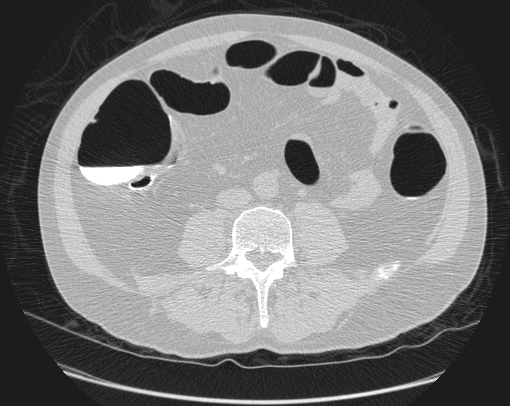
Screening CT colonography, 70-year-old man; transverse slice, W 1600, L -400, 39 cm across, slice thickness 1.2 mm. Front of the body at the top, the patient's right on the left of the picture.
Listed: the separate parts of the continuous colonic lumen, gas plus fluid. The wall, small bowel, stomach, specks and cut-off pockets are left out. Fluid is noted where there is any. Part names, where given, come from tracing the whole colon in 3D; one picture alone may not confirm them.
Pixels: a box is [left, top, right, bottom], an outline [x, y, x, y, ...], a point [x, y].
The fluid lies against the posterior wall of the bowel, so the patient is supine.
Height: at the top of the iliac crests. Colon lumen: 2 pieces.
Cecum, on the patient's right, at [78, 80, 170, 184]: 5.7 cm wide, 15% of it is fluid, contrast-tagged, about 1070 HU, up to 16 mm deep, fluid at [81, 164, 150, 184]. Descending colon near the sigmoid colon, on the patient's left, at [390, 133, 445, 198]: 3.9 cm wide.
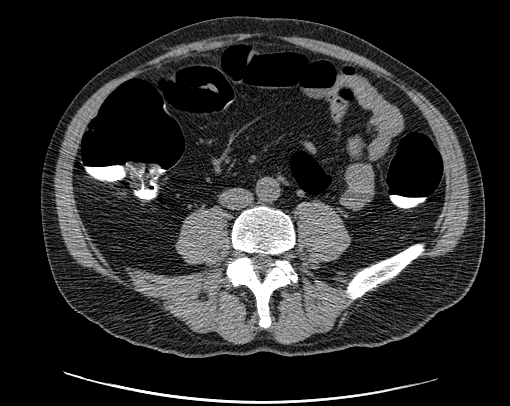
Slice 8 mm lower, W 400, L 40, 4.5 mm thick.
4 separate pieces of colon lumen.
Cecum, on the patient's right, at outline [89, 132, 97, 143, 104, 149, 104, 153, 108, 156, 112, 164, 116, 166, 115, 178, 101, 178, 93, 174, 87, 168, 88, 164, 84, 159, 83, 145, 86, 137, 90, 134]: 1.8 cm wide, about 40% fluid, contrast-tagged, about 1120 HU, up to 13 mm deep, fluid at [87, 163, 116, 179]. Cecum, on the patient's right, at [95, 118, 105, 141]: 0.4 cm wide. Cecum, on the patient's right, at outline [132, 80, 153, 88, 161, 99, 159, 108, 179, 129, 182, 149, 177, 159, 163, 170, 158, 161, 126, 156, 111, 139, 100, 117, 106, 100]: 4.5 cm wide. Descending colon near the sigmoid colon, on the patient's left, at [388, 134, 441, 207]: 3.8 cm wide, fluid fills about 10%, tagged bright, near 1010 HU, up to 12 mm deep, fluid at [391, 192, 425, 207].
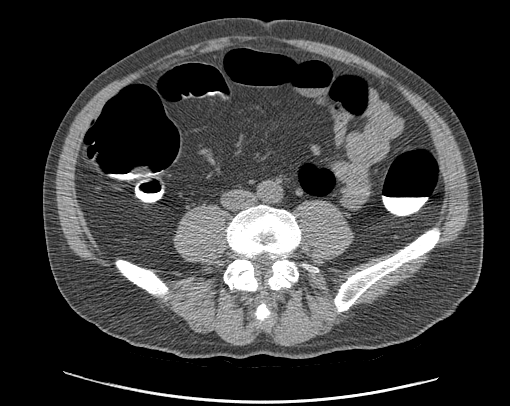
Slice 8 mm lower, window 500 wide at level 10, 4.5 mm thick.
2 separate pieces of colon lumen.
Cecum, on the patient's right, at outline [145, 88, 157, 96, 164, 117, 177, 133, 176, 153, 159, 170, 145, 163, 141, 178, 111, 176, 103, 168, 102, 154, 96, 146, 90, 156, 90, 148, 97, 142, 95, 138, 86, 142, 86, 134, 103, 111, 127, 103, 124, 98]: 5.0 cm wide, 5% of it is fluid, tagged bright, near 310 HU, up to 12 mm deep, fluid at [108, 164, 145, 179]. Sigmoid-descending junction, on the patient's left, at [383, 152, 436, 215]: 3.6 cm wide, about 25% fluid, tagged bright, near 1100 HU, up to 17 mm deep, fluid at [383, 194, 426, 215].